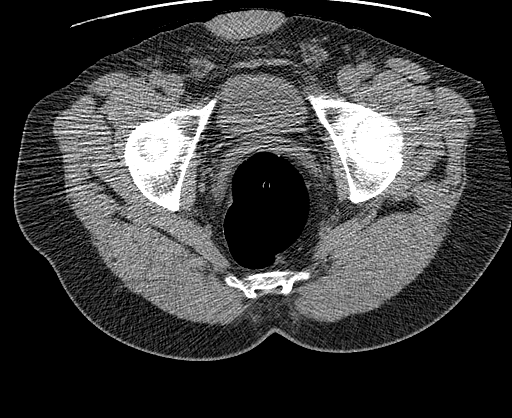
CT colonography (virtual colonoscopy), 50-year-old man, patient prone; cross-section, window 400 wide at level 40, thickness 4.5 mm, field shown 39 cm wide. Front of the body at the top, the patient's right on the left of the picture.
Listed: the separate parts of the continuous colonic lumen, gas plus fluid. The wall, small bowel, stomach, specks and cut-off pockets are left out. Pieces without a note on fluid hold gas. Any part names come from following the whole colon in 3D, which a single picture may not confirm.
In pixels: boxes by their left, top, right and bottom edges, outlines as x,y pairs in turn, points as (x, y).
Level: about 13 cm below the top of the iliac crests. One piece of colon lumen.
1. Rectum, near the midline: (l=224, t=154, r=307, b=267); 5.5 cm wide.